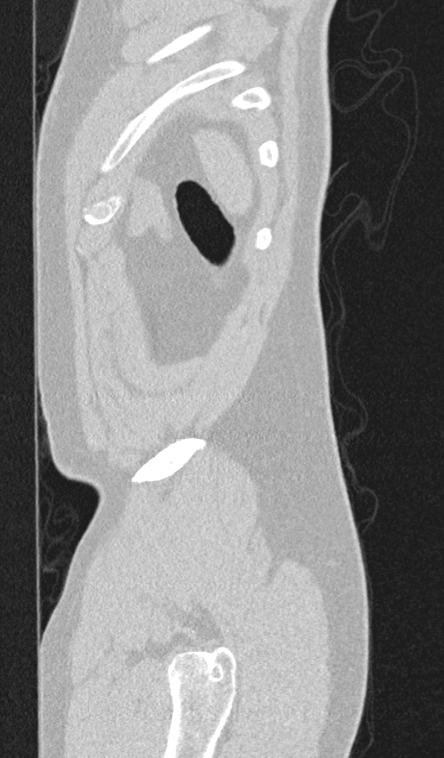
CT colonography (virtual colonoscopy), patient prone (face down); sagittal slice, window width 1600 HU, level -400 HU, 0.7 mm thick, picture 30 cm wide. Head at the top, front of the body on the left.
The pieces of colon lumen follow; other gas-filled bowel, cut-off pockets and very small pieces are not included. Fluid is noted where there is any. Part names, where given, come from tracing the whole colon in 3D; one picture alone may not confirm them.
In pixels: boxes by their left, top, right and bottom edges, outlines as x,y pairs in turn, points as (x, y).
The plane lies 13 cm left of the midline. The open lumen of the colon shows in one place.
1. Descending colon: outline (189,181,205,190,232,227,232,244,220,263,211,262,203,255,192,241,180,217,176,194,179,184); 2.6 cm wide.